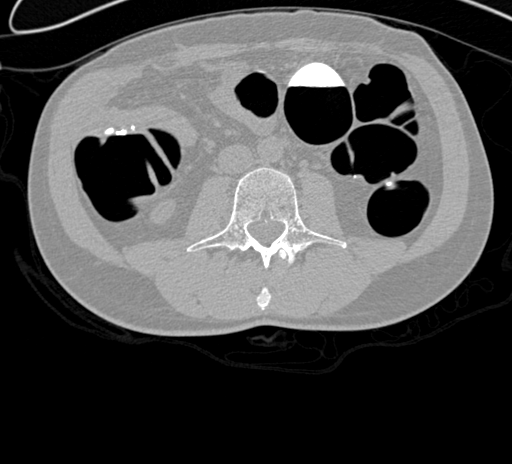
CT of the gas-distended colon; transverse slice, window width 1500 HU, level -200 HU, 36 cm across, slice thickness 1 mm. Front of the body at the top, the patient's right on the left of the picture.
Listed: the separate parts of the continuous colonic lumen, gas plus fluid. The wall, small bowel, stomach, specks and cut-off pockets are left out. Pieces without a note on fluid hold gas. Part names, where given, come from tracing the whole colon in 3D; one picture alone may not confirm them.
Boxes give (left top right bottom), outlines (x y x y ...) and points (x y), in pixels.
The fluid lies against the anterior wall of the bowel, so the patient is prone (lying on the front).
The slice lies about 4 cm above the iliac crests. Colon lumen: 9 pieces.
Ascending colon, on the patient's right, at outline (110 128 142 135 170 174 170 180 161 184 146 159 147 177 154 190 129 197 127 201 135 213 121 220 110 220 96 209 75 163 75 151 81 141 96 138): 4.7 cm wide, about 5% fluid, tagged (580 HU), up to 7 mm deep, fluid at (97 128 133 137). Cecum-ascending junction, on the patient's right, at outline (150 129 158 130 169 134 176 141 179 149 179 159 176 167 172 165 163 148 159 144 155 136 149 130): 1.1 cm wide. Transverse colon, near the midline, at (235 73 277 116): 2.5 cm wide. Sigmoid colon, on the patient's left, at (284 63 351 143): 4.6 cm wide, about 25% fluid, tagged bright, near 1160 HU, up to 18 mm deep, fluid at (289 63 343 87). Sigmoid colon, on the patient's left, at (331 125 416 182): 3.4 cm wide. Transverse colon, on the patient's left, at (353 64 411 121): 2.6 cm wide. Descending colon, on the patient's left, at (367 181 428 236): 3.2 cm wide. Transverse colon, on the patient's left, at (392 111 413 124): 0.5 cm wide. Transverse colon, on the patient's left, at (405 121 417 133): 0.7 cm wide.
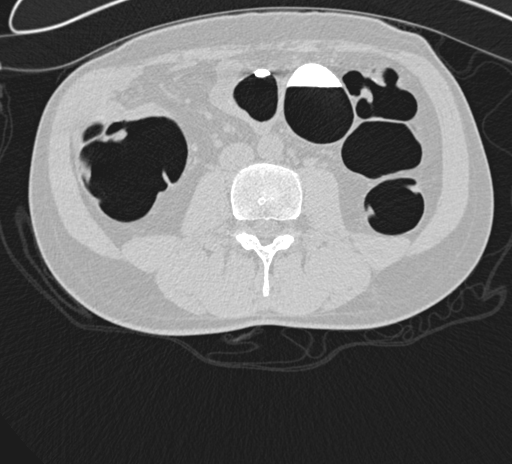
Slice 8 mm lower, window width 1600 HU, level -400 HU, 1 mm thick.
Colon lumen: 7 pieces.
Ascending colon near the cecum, on the patient's right, at (82 117 186 221): 4.8 cm wide. Cecum-ascending junction, on the patient's right, at (84 125 100 139): 0.7 cm wide. Transverse colon, near the midline, at (234 70 276 120): 2.8 cm wide, fluid fills about 5%, tagged (2090 HU), up to 6 mm deep, fluid at (257 70 269 78). Sigmoid colon, on the patient's left, at (284 64 352 142): 4.5 cm wide, 25% of it is fluid, tagged bright, near 1650 HU, up to 17 mm deep, fluid at (288 64 340 87). Sigmoid colon, on the patient's left, at (342 122 421 177): 3.8 cm wide. Transverse colon, on the patient's left, at outline (387 69 391 69 397 76 394 85 408 92 415 100 414 114 405 120 379 115 365 118 359 116 356 110 358 102 364 99 371 104 373 94 366 85 359 89 358 94 351 94 343 76 348 72 356 71 363 78 385 87 387 84 384 74): 2.2 cm wide. Descending colon, on the patient's left, at (365 179 423 234): 3.2 cm wide.
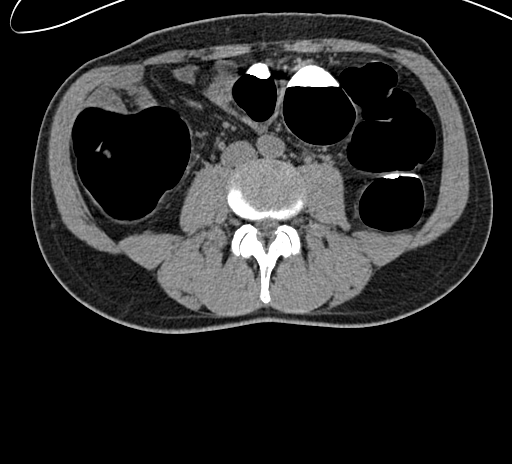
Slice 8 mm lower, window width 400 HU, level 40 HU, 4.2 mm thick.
The open lumen of the colon shows in 8 places.
Cecum-ascending junction, on the patient's right, at outline (92 109 113 114 118 118 92 149 78 155 75 149 74 126 81 114): 2.2 cm wide. Ascending colon near the cecum, on the patient's right, at outline (153 108 168 110 184 124 189 142 186 162 177 181 163 189 149 211 136 217 118 213 102 204 85 184 79 162 94 155 108 163 115 151 111 145 103 144 124 129 133 116): 5.1 cm wide. Transverse colon, near the midline, at (234 69 275 120): 2.6 cm wide, 10% of it is fluid, contrast-tagged, about 2600 HU, up to 8 mm deep, fluid at (255 69 269 79). Sigmoid colon, on the patient's left, at (284 66 354 143): 4.4 cm wide, 20% of it is fluid, tagged (1670 HU), up to 15 mm deep, fluid at (289 66 336 87). Transverse colon, on the patient's left, at outline (376 63 390 68 395 74 395 82 389 84 375 99 382 103 387 117 366 118 364 112 368 105 356 102 343 86 340 77 344 71 350 68 362 69 369 64): 2.4 cm wide. Sigmoid colon, on the patient's left, at (350 112 433 170): 3.3 cm wide. Descending colon, on the patient's left, at (360 178 422 229): 3.5 cm wide, gas, with bright residue at its wall. Transverse colon, on the patient's left, at (389 89 412 114): 1.4 cm wide.